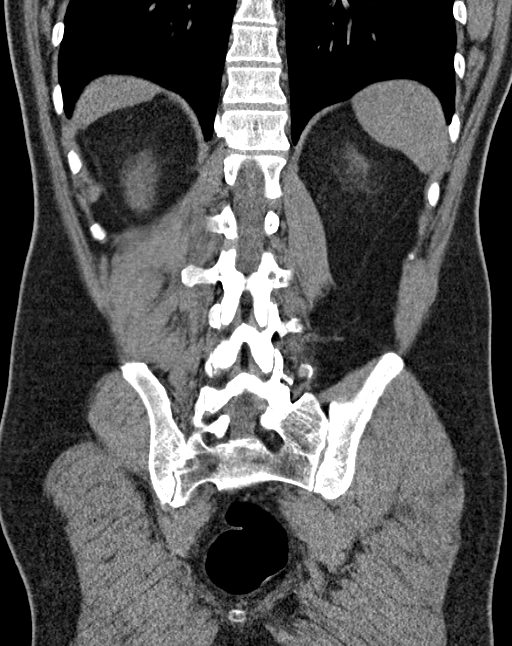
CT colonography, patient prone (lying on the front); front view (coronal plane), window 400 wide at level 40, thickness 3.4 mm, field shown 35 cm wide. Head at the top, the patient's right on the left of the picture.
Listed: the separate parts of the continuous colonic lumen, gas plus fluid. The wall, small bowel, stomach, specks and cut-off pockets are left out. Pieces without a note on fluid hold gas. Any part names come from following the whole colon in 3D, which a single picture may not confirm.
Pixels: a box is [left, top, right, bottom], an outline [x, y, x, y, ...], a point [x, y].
The open lumen of the colon shows in one place.
1. Rectum, near the midline: [208, 506, 284, 591]; 3.9 cm wide.